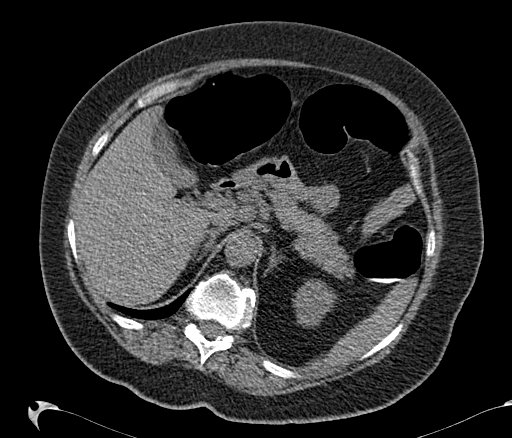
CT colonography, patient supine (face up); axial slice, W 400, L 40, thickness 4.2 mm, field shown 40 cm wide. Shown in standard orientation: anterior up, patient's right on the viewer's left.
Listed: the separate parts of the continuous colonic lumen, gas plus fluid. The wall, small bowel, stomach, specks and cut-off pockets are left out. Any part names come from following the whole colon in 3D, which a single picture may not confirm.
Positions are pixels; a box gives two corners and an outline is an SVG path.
Level: about 15 cm above the iliac crests. The open lumen of the colon shows in 3 places.
1. Transverse colon running into the hepatic flexure, across the midline: x1=167 y1=74 x2=289 y2=163; 5.6 cm wide; gas-filled, no fluid.
2. Transverse colon, on the patient's left: x1=301 y1=86 x2=404 y2=152; 3.5 cm wide; filled with gas.
3. Descending colon near the left colic (splenic) flexure, on the patient's left: x1=356 y1=227 x2=420 y2=281; 2.9 cm wide; fluid fills about 5%, tagged bright, near 640 HU, up to 4 mm deep, fluid at x1=371 y1=277 x2=398 y2=281.